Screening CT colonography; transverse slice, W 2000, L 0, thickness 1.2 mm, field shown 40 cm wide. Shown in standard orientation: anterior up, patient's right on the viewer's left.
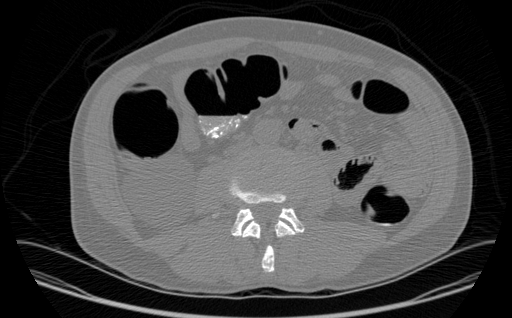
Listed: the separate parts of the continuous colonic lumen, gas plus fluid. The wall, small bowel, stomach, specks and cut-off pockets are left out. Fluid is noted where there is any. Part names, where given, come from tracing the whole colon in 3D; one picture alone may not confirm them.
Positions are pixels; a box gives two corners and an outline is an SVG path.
The fluid lies against the back wall of the bowel, so the patient is supine (lying on the back).
Height: about 3 cm above the iliac crests. The open lumen of the colon shows in 5 places.
| Part | Side | Place | Width | Content |
| --- | --- | --- | --- | --- |
| ascending colon | on the patient's right | x1=113 y1=90 x2=177 y2=156 | 4.6 cm | gas |
| transverse colon | on the patient's right | outline M256 55L276 62L277 90L268 96L258 95L259 105L250 109L249 116L229 135L216 139L204 135L197 112L185 93L189 77L195 71L205 70L225 103L226 93L217 70L226 83L228 77L223 62L233 59L244 67L248 58Z | 2.9 cm | about 20% fluid, tagged (230 HU), up to 21 mm deep, fluid at x1=197 y1=113 x2=249 y2=139 |
| transverse colon | on the patient's left | x1=352 y1=82 x2=361 y2=97 | 0.6 cm | gas |
| descending colon | on the patient's left | outline M379 186L383 187L385 190L381 191V193L387 197H400L408 208L407 213L400 220L393 222L392 225H381L379 221L374 220L377 211L369 202H365L363 210V199L371 189Z | 2.0 cm | 5% of it is fluid, tagged (430 HU), up to 4 mm deep, fluid at x1=380 y1=222 x2=392 y2=226 |
| transverse colon | on the patient's left | x1=364 y1=80 x2=408 y2=112 | 2.4 cm | gas |